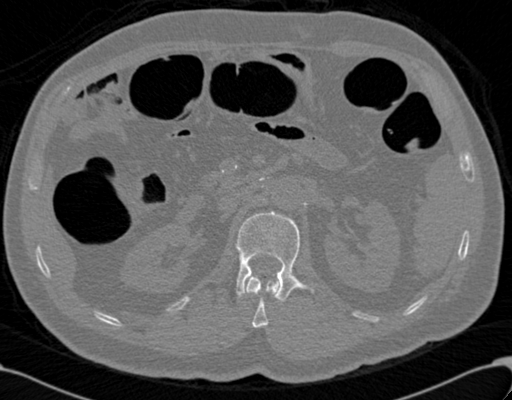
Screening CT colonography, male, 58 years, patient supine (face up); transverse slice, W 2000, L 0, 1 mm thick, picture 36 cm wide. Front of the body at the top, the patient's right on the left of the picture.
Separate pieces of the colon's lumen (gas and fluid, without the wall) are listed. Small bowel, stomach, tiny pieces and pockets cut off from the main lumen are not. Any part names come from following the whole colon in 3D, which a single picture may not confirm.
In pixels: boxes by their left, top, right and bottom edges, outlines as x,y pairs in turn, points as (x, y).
The slice lies about 9 cm above the iliac crests. Colon lumen: 5 pieces.
1. Cecum-ascending junction, on the patient's right: (l=54, t=158, r=129, b=242); 4.4 cm wide; no fluid.
2. Transverse colon, on the patient's right: (l=130, t=55, r=203, b=118); 4.0 cm wide; gas-filled, no fluid.
3. Transverse colon, near the midline: (l=211, t=62, r=295, b=116); 3.7 cm wide; gas-filled, no fluid.
4. Transverse colon, on the patient's left: (l=344, t=58, r=406, b=109); 3.4 cm wide; gas only.
5. Descending colon, on the patient's left: outline (417,92,426,98,439,125,439,135,434,143,427,147,420,147,420,139,414,136,403,145,404,152,397,151,391,148,383,137,384,124,410,94); 2.7 cm wide; filled with gas.
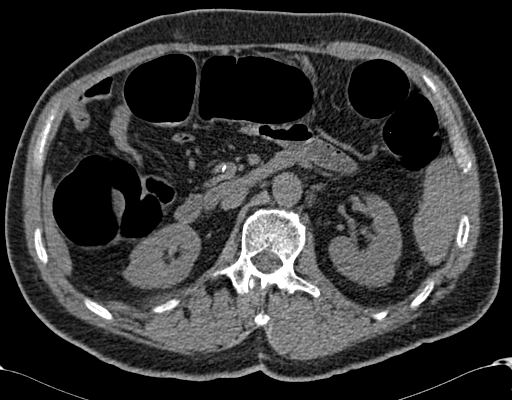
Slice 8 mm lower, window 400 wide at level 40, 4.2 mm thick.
The open lumen of the colon shows in 6 places.
1. Cecum-ascending junction, on the patient's right: (l=54, t=157, r=113, b=243); 3.7 cm wide; gas only.
2. Cecum, on the patient's right: outline (119,163,127,166,136,177,139,190,137,203,141,204,146,198,151,198,157,205,157,219,149,229,139,235,128,234,124,228,127,201,124,192,116,181,115,167); 2.0 cm wide; gas-filled, no fluid.
3. Transverse colon, on the patient's right: (l=126, t=55, r=194, b=120); 4.2 cm wide; gas-filled, no fluid.
4. Transverse colon, near the midline: (l=202, t=57, r=309, b=121); 4.4 cm wide; gas-filled, no fluid.
5. Transverse colon, on the patient's left: (l=350, t=61, r=407, b=117); 3.7 cm wide; gas-filled, no fluid.
6. Descending colon, on the patient's left: (l=385, t=97, r=437, b=165); 2.9 cm wide; filled with gas.
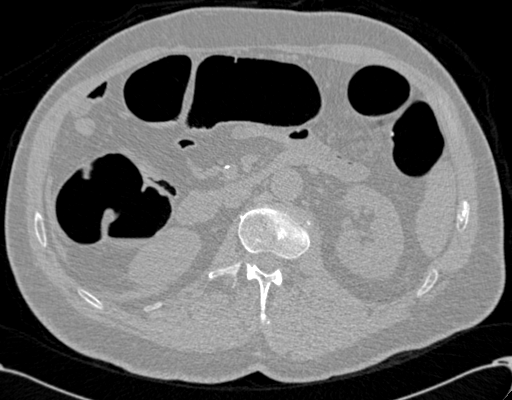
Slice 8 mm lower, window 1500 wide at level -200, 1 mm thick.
The open lumen of the colon shows in 5 places.
1. Cecum, on the patient's right: outline (108,154,120,154,133,164,141,177,142,193,150,187,167,198,168,217,144,246,122,249,110,244,109,227,120,214,111,207,103,210,99,238,93,242,74,240,58,220,56,202,65,183,77,171,89,180,93,163); 3.6 cm wide; 5% of it is fluid, not tagged, about -10 HU, up to 9 mm deep, fluid at (l=109, t=237, r=149, b=249).
2. Transverse colon, on the patient's right: (l=124, t=55, r=190, b=121); 4.0 cm wide; gas-filled, no fluid.
3. Transverse colon, across the midline: (l=188, t=56, r=320, b=131); 4.4 cm wide; a little fluid, up to 4 mm deep, fluid at (l=193, t=126, r=204, b=131).
4. Transverse colon, on the patient's left: (l=348, t=66, r=409, b=114); 3.5 cm wide; filled with gas.
5. Descending colon, on the patient's left: (l=393, t=102, r=443, b=175); 3.4 cm wide; filled with gas.